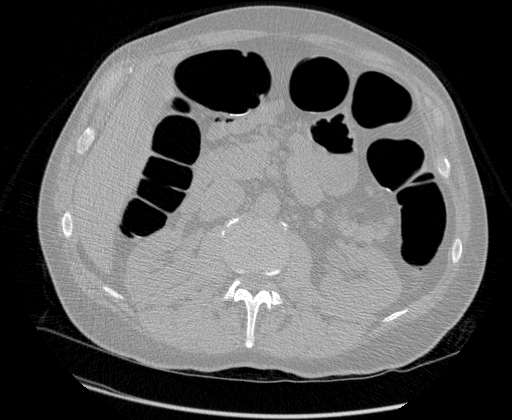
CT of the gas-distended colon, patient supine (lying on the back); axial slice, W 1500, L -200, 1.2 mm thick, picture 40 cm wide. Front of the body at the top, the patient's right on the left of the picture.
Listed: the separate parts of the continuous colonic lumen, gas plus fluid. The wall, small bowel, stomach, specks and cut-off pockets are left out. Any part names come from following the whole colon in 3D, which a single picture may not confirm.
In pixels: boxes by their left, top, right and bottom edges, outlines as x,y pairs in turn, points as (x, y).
Height: about 7 cm above the iliac crests. Colon lumen: 10 pieces.
1. Right colic (hepatic) flexure, on the patient's right: (l=120, t=199, r=166, b=236); 2.4 cm wide; no fluid.
2. Right colic (hepatic) flexure, on the patient's right: (l=137, t=157, r=191, b=211); 2.1 cm wide; filled with gas.
3. Transverse colon running into the right colic (hepatic) flexure, on the patient's right: (l=152, t=116, r=199, b=164); 3.3 cm wide; gas only.
4. Transverse colon, on the patient's right: (l=173, t=99, r=189, b=111); 0.8 cm wide; no fluid.
5. Transverse colon, near the midline: (l=175, t=50, r=270, b=112); 4.7 cm wide; gas, with bright residue at its wall.
6. Transverse colon, on the patient's left: (l=290, t=57, r=348, b=111); 4.1 cm wide; filled with gas.
7. Transverse colon, on the patient's left: (l=352, t=72, r=410, b=127); 3.8 cm wide; gas-filled, no fluid.
8. Descending colon, on the patient's left: (l=367, t=139, r=423, b=190); 3.4 cm wide; gas-filled, no fluid.
9. Descending colon, on the patient's left: (l=397, t=183, r=445, b=264); 3.4 cm wide; filled with gas.
10. Descending colon, on the patient's left: (l=413, t=173, r=433, b=181); 0.5 cm wide; gas only.
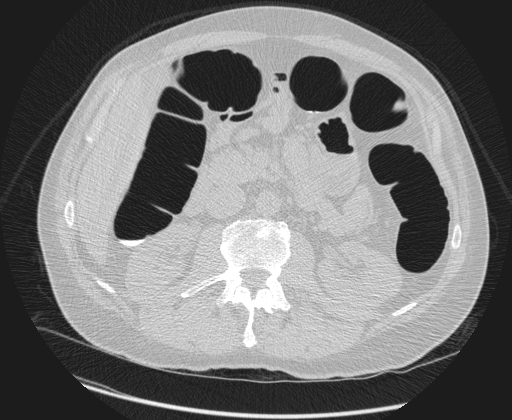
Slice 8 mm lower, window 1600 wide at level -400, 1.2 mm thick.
6 separate pieces of colon lumen.
1. Transverse colon running into the right colic (hepatic) flexure, on the patient's right: outline (159,113,202,125,203,151,197,166,184,164,196,177,180,211,174,213,151,203,171,216,170,221,154,233,145,234,142,242,126,245,116,235,115,219,130,192,147,148,151,125); 4.2 cm wide; under 5% fluid, tagged bright, near 760 HU, up to 7 mm deep, fluid at (l=120, t=237, r=144, b=245).
2. Transverse colon, on the patient's right: outline (170,87,186,96,200,108,202,114,200,119,191,118,176,112,162,109,158,106,163,92,166,88); 1.7 cm wide; gas-filled, no fluid.
3. Transverse colon, near the midline: (l=179, t=50, r=260, b=110); 4.2 cm wide; gas-filled, no fluid.
4. Transverse colon, on the patient's left: (l=290, t=57, r=346, b=110); 3.9 cm wide; gas only.
5. Transverse colon, on the patient's left: (l=350, t=73, r=406, b=131); 3.3 cm wide; filled with gas.
6. Descending colon, on the patient's left: outline (386,144,410,146,415,154,423,155,446,198,448,221,443,248,422,271,404,268,397,257,400,226,409,219,402,215,390,192,399,182,380,183,369,164,372,149); 3.7 cm wide; gas only.
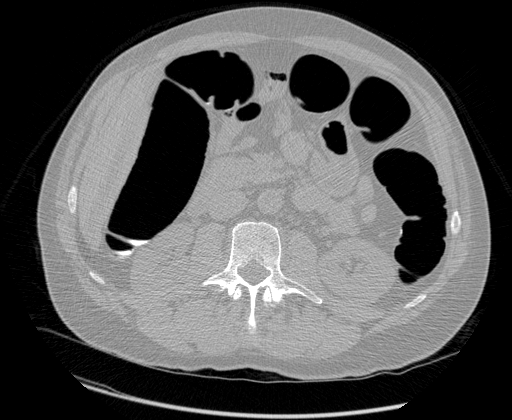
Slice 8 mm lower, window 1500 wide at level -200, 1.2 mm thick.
The open lumen of the colon shows in 6 places.
1. Ascending colon near the right colic (hepatic) flexure, on the patient's right: outline (107,235,130,246,132,251,124,256,118,254,109,245,106,238); 1.0 cm wide; about 35% fluid, tagged (580 HU), up to 7 mm deep, fluid at (l=114, t=248, r=132, b=256).
2. Transverse colon running into the right colic (hepatic) flexure, on the patient's right: outline (163,80,188,94,204,110,208,138,199,175,184,206,146,243,134,245,128,236,108,226,138,158); 5.0 cm wide; a little fluid, tagged bright, near 790 HU, up to 6 mm deep, fluid at (l=129, t=238, r=148, b=245).
3. Transverse colon, on the patient's right: (l=166, t=51, r=252, b=108); 3.3 cm wide; no fluid.
4. Transverse colon, on the patient's left: (l=290, t=55, r=348, b=111); 3.8 cm wide; filled with gas.
5. Transverse colon, on the patient's left: (l=350, t=77, r=409, b=141); 3.8 cm wide; filled with gas.
6. Descending colon, on the patient's left: outline (390,149,416,153,428,161,444,198,443,252,427,273,415,274,415,280,408,282,402,280,399,272,413,273,397,260,395,250,402,243,404,223,422,217,407,215,374,171,374,160); 4.0 cm wide; filled with gas.